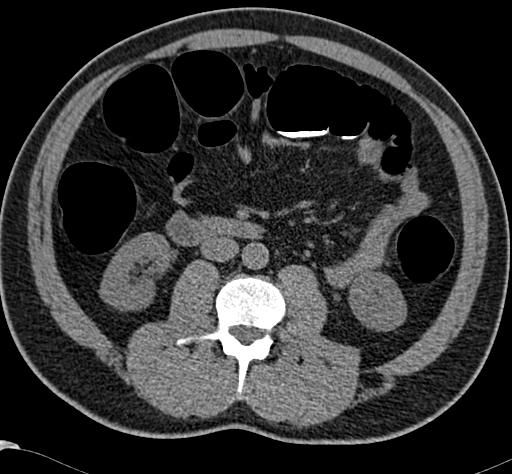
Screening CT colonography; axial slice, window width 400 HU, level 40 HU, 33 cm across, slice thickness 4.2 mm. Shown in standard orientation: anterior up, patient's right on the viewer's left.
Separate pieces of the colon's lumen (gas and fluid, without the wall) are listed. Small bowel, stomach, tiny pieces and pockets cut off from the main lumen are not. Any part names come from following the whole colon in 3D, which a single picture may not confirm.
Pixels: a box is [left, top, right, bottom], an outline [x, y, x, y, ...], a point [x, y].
Position: supine (lying on the back), as the fluid layers on the posterior side.
The slice lies about 7 cm above the top of the iliac crests. The open lumen of the colon shows in 6 places.
Ascending colon, on the patient's right, at [59, 164, 133, 252]: 4.6 cm wide, filled with gas. Transverse colon, on the patient's right, at [105, 66, 177, 150]: 4.0 cm wide, no fluid. Transverse colon, on the patient's right, at [173, 52, 241, 115]: 3.8 cm wide, no fluid. Transverse colon, on the patient's left, at outline [297, 66, 333, 72, 356, 88, 367, 87, 376, 92, 396, 112, 407, 140, 398, 143, 401, 135, 396, 130, 382, 136, 373, 133, 370, 119, 354, 134, 333, 132, 330, 123, 322, 134, 280, 133, 270, 120, 269, 99, 280, 76]: 4.3 cm wide, fluid fills about 5%, tagged bright, near 860 HU, up to 5 mm deep, fluid at [279, 129, 325, 136]. Transverse colon, on the patient's left, at [386, 149, 406, 168]: 1.0 cm wide, gas only. Descending colon, on the patient's left, at [399, 217, 452, 271]: 2.8 cm wide, gas only.
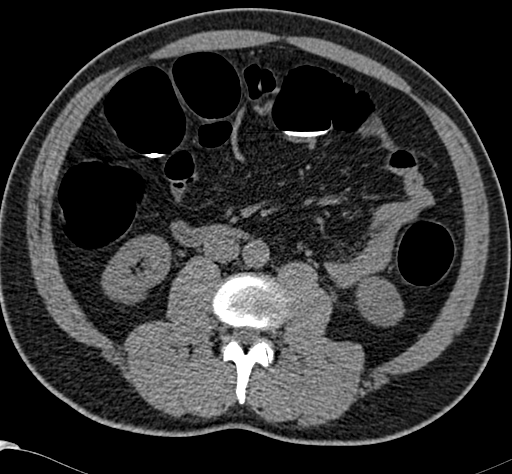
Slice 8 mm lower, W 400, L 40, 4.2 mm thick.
5 separate pieces of colon lumen.
Ascending colon, on the patient's right, at outline [91, 164, 109, 175, 127, 195, 133, 208, 125, 228, 115, 237, 98, 244, 79, 242, 71, 237, 86, 242, 84, 238, 96, 242, 100, 238, 67, 217, 60, 196, 66, 177, 78, 175]: 3.8 cm wide, gas-filled, no fluid. Transverse colon, on the patient's right, at [106, 69, 183, 152]: 4.3 cm wide, gas-filled; some tagged residue lies along the wall. Transverse colon, on the patient's right, at [174, 54, 238, 116]: 3.6 cm wide, filled with gas. Transverse colon, on the patient's left, at [274, 67, 366, 135]: 3.6 cm wide, 5% of it is fluid, tagged (700 HU), up to 4 mm deep, fluid at [285, 130, 324, 135]. Descending colon, on the patient's left, at [399, 224, 452, 283]: 3.3 cm wide, gas only.
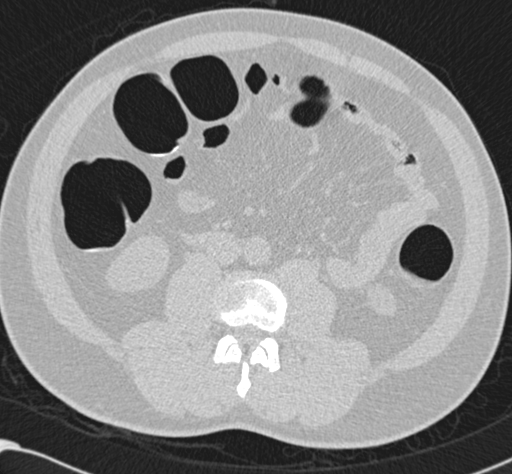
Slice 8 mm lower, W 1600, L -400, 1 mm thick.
Colon lumen: 5 pieces.
Ascending colon, on the patient's right, at [61, 159, 150, 248]: 3.9 cm wide, gas-filled, no fluid. Transverse colon, on the patient's right, at [114, 74, 186, 152]: 4.0 cm wide, gas-filled; some tagged residue lies along the wall. Transverse colon, on the patient's right, at [171, 56, 237, 120]: 3.5 cm wide, gas only. Transverse colon, on the patient's left, at outline [310, 77, 322, 81, 323, 86, 326, 87, 325, 94, 322, 94, 318, 98, 324, 105, 324, 110, 314, 123, 302, 125, 293, 119, 292, 112, 294, 107, 310, 98, 301, 88, 304, 79]: 1.5 cm wide, filled with gas. Descending colon, on the patient's left, at [400, 225, 452, 279]: 3.2 cm wide, gas only.